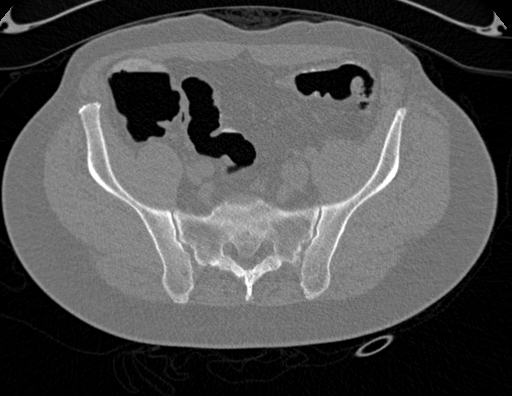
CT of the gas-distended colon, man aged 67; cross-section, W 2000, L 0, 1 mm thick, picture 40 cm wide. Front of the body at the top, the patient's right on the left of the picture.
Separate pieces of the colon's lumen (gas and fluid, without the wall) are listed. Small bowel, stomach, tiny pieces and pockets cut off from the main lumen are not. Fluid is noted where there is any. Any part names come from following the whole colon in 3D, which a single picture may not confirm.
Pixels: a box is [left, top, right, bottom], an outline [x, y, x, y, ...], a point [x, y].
The fluid lies against the anterior wall of the bowel, so the patient is prone (face down).
The slice lies about 7 cm below the iliac crests. 3 separate pieces of colon lumen.
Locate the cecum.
On the patient's right, [109, 58, 179, 140], 4.4 cm wide, fluid fills about 15%, about 190 HU, up to 12 mm deep, fluid at [113, 58, 167, 73].
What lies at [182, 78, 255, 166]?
Sigmoid colon, 2.0 cm wide, under 5% fluid, tagged bright, near 410 HU, up to 5 mm deep, fluid at [222, 128, 237, 133].
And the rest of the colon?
Sigmoid colon, on the patient's left, outline [343, 65, 354, 65, 367, 73, 372, 80, 368, 89, 370, 91, 367, 94, 365, 92, 365, 80, 360, 75, 355, 75, 351, 78, 348, 87, 350, 93, 343, 98, 335, 98, 328, 91, 321, 95, 320, 91, 315, 89, 305, 94, 298, 89, 296, 77, 300, 74, 336, 70], 2.0 cm wide, gas-filled; some tagged residue lies along the wall.
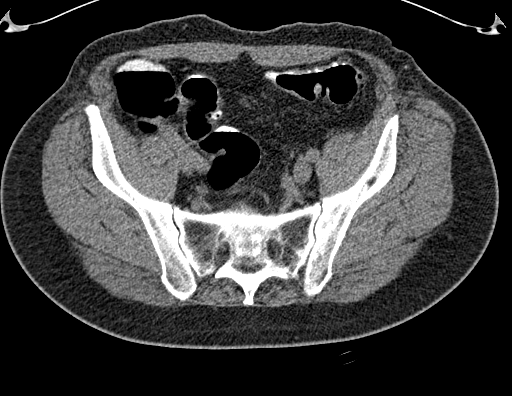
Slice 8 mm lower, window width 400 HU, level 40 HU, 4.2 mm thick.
5 separate pieces of colon lumen.
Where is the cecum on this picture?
On the patient's right, [117, 59, 175, 114], 3.7 cm wide, 20% of it is fluid, contrast-tagged, about 200 HU, up to 12 mm deep, fluid at [119, 59, 165, 73].
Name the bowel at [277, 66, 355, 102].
Sigmoid colon, 1.9 cm wide, gas-filled; some tagged residue lies along the wall.
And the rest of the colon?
Sigmoid colon, on the patient's right, outline [193, 79, 207, 80, 214, 87, 215, 96, 213, 107, 210, 105, 208, 106, 208, 104, 205, 101, 206, 100, 201, 97, 197, 97, 191, 94, 186, 95, 183, 93, 183, 87, 185, 83], 1.5 cm wide, gas, with bright residue at its wall.
Sigmoid colon, on the patient's right, [188, 124, 208, 137], 0.9 cm wide.
Sigmoid colon, near the midline, outline [220, 127, 236, 129, 238, 134, 246, 137, 255, 145, 258, 152, 256, 163, 247, 172, 221, 186, 213, 183, 210, 175, 215, 161, 227, 156, 227, 149, 223, 145, 211, 149, 201, 144], 2.3 cm wide, 5% of it is fluid, tagged (420 HU), up to 5 mm deep, fluid at [216, 127, 237, 133].
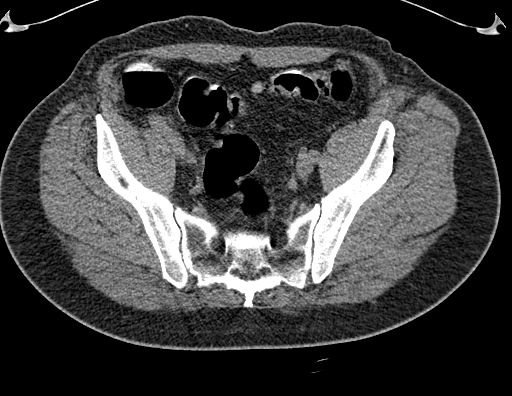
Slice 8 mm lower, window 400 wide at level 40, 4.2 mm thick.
Colon lumen: 5 pieces.
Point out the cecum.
On the patient's right, [125, 63, 171, 105], 3.0 cm wide, 15% of it is fluid, tagged bright, near 220 HU, up to 9 mm deep, fluid at [127, 63, 159, 73].
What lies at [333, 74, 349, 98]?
Sigmoid colon, 1.2 cm wide.
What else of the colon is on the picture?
Sigmoid colon, on the patient's right, outline [191, 80, 202, 82, 202, 85, 198, 89, 198, 94, 204, 98, 210, 98, 219, 88, 224, 93, 227, 112, 225, 118, 220, 119, 223, 112, 220, 109, 216, 109, 210, 121, 203, 124, 193, 122, 183, 115, 180, 109, 180, 102, 185, 86], 2.1 cm wide, gas, with bright residue at its wall.
Sigmoid colon near the rectum, near the midline, outline [235, 136, 245, 138, 254, 144, 258, 153, 256, 161, 249, 170, 239, 172, 233, 177, 232, 184, 235, 187, 233, 190, 212, 193, 208, 191, 204, 180, 206, 159, 211, 152, 221, 150, 227, 138], 2.8 cm wide.
Sigmoid colon, on the patient's left, outline [284, 75, 298, 75, 308, 79, 316, 91, 315, 97, 305, 97, 303, 94, 303, 88, 299, 83, 296, 83, 292, 88, 289, 89, 282, 82, 276, 81, 276, 79], 1.0 cm wide, gas-filled; some tagged residue lies along the wall.